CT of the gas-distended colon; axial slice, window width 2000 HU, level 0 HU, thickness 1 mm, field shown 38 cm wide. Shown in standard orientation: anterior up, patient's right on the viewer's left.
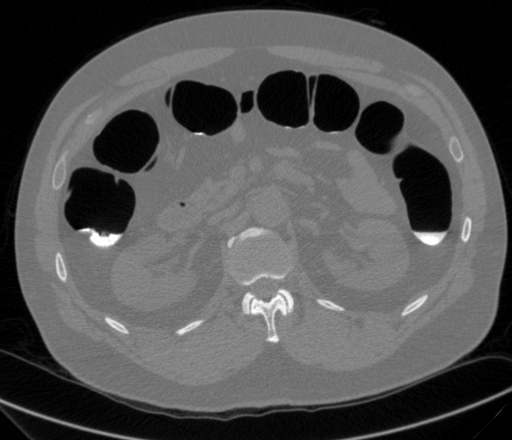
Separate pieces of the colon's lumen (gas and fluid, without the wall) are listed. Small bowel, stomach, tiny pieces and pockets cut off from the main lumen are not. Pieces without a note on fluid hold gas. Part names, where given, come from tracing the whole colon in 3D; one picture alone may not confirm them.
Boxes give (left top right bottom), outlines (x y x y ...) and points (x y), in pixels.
Position: supine, as the fluid layers on the posterior side.
The slice lies about 11 cm above the iliac crests. The open lumen of the colon shows in 7 places.
1. Ascending colon near the right colic (hepatic) flexure, on the patient's right: (65 168 134 246); 4.2 cm wide; fluid fills about 15%, tagged (1020 HU), up to 16 mm deep, fluid at (76 226 121 246).
2. Transverse colon, on the patient's right: (94 110 157 172); 4.0 cm wide.
3. Transverse colon, on the patient's right: (173 81 236 134); 3.5 cm wide.
4. Transverse colon, near the midline: (258 71 307 126); 3.6 cm wide.
5. Transverse colon, on the patient's left: (314 75 358 130); 3.2 cm wide.
6. Descending colon, on the patient's left: (356 102 402 152); 2.8 cm wide.
7. Descending colon, on the patient's left: (394 147 450 245); 3.5 cm wide; fluid fills about 10%, tagged bright, near 860 HU, up to 13 mm deep, fluid at (413 228 445 245).